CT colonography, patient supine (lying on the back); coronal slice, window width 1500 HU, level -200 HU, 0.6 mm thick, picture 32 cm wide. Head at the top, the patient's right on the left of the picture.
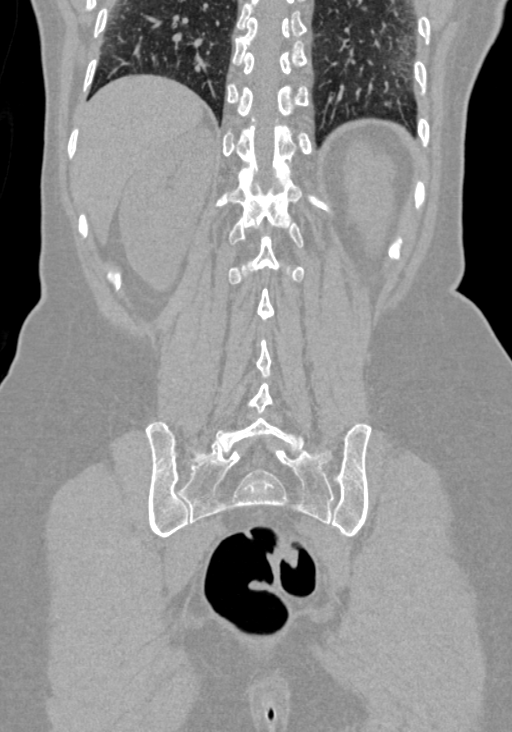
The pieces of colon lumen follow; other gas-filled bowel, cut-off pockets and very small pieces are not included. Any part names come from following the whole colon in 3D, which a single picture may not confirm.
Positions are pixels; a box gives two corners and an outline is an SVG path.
2 separate pieces of colon lumen.
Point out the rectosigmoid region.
x1=281 y1=549 x2=314 y2=595, 1.7 cm wide, filled with gas.
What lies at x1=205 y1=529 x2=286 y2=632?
Rectum, 3.0 cm wide, filled with gas.